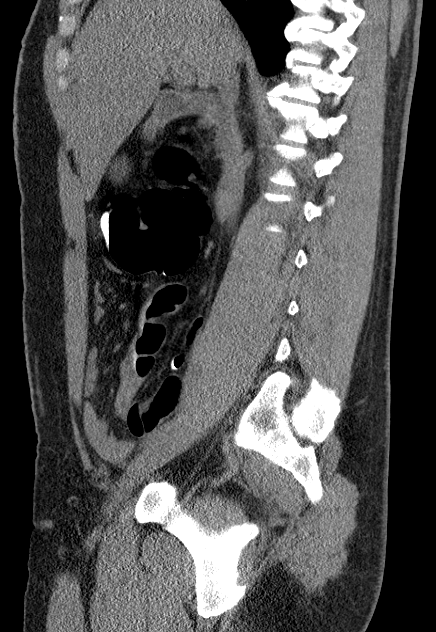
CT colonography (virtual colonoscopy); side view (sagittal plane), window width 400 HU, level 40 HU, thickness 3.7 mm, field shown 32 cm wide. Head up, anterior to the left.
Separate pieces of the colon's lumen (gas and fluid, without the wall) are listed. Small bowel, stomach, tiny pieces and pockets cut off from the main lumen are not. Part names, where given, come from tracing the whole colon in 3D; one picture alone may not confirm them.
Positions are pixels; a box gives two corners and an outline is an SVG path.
Position: prone (face down), as the fluid layers on the front side.
The plane lies 3 cm right of the midline. 2 separate pieces of colon lumen.
| Part | Place | Width | Content |
| --- | --- | --- | --- |
| transverse colon | x1=101 y1=190 x2=208 y2=274 | 3.5 cm | about 5% fluid, tagged bright, near 600 HU, up to 9 mm deep, fluid at x1=101 y1=210 x2=112 y2=247 |
| transverse colon near the hepatic flexure | x1=157 y1=150 x2=186 y2=179 | 1.9 cm | filled with gas |